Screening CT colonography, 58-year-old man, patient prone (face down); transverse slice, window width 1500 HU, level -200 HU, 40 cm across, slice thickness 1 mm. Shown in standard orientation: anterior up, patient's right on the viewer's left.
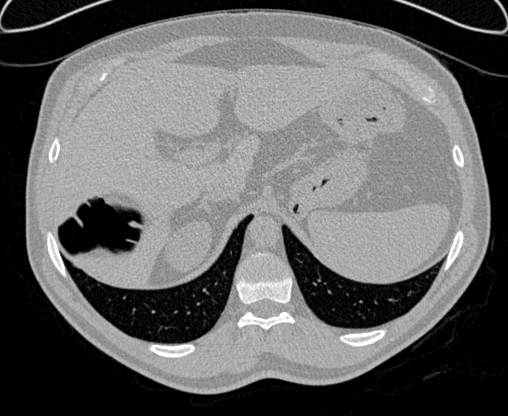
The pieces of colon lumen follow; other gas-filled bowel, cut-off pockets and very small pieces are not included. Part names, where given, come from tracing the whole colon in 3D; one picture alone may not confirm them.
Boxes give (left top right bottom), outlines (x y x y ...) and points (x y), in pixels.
Level: about 17 cm above the top of the iliac crests. The open lumen of the colon shows in one place.
Hepatic flexure, on the patient's right, at outline (100 198 117 212 133 211 139 215 140 222 134 219 127 222 130 227 138 229 137 240 125 238 126 242 133 244 128 249 112 250 97 243 87 251 71 253 60 240 59 227 72 218 82 228 83 221 77 214 79 208 83 204 90 207 92 201): 3.0 cm wide, filled with gas.
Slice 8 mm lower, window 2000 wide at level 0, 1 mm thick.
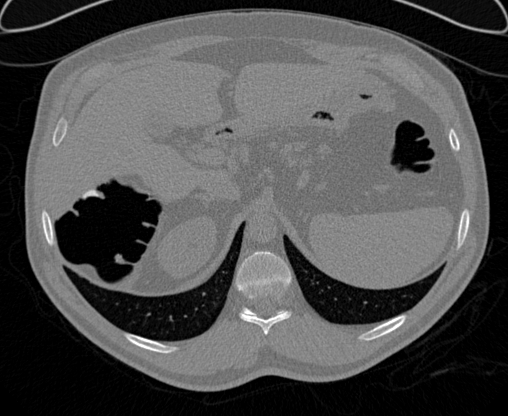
Colon lumen: 2 pieces.
Hepatic flexure, on the patient's right, at outline (112 181 146 195 144 200 154 200 160 211 156 224 144 220 140 223 154 230 147 242 134 240 145 246 136 261 125 259 119 252 114 254 113 262 130 265 129 272 107 281 94 265 74 263 63 255 55 223 68 212 78 217 79 211 73 207 80 199 103 200 106 196 98 187): 4.4 cm wide, gas, with bright residue at its wall. Splenic flexure, on the patient's left, at outline (405 121 414 123 422 129 423 134 414 140 417 142 427 139 428 144 426 147 433 152 433 155 429 159 416 160 412 163 413 165 428 165 429 167 424 171 415 171 409 167 400 168 402 165 399 162 392 163 396 147 396 131 399 125): 1.9 cm wide, gas-filled, no fluid.
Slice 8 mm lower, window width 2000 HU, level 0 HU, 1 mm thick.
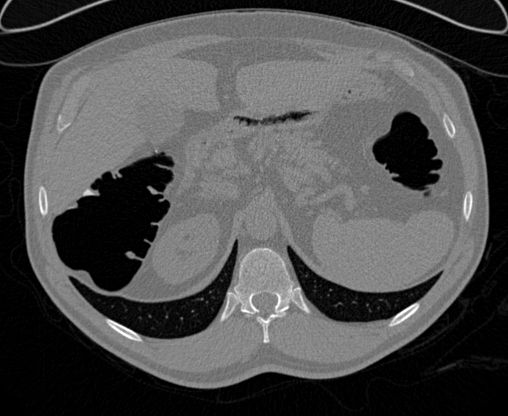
Colon lumen: 2 pieces.
Transverse colon running into the hepatic flexure, on the patient's right, at outline (153 156 164 156 172 162 153 163 169 170 171 178 162 191 150 184 145 187 152 195 162 195 157 201 166 200 169 206 160 219 149 223 157 227 151 241 142 240 149 244 144 256 132 250 124 252 127 258 140 261 130 280 115 290 102 288 88 271 74 269 61 259 53 238 54 220 67 210 76 209 81 198 98 197 99 189 91 186 103 174 109 172 113 179 121 178 121 169): 5.3 cm wide, gas-filled; some tagged residue lies along the wall. Splenic flexure, on the patient's left, at outline (406 112 416 116 427 130 426 138 432 141 436 149 430 158 441 161 439 168 428 172 438 175 438 178 426 183 423 189 394 180 400 175 390 172 386 168 387 163 379 162 373 151 375 143 389 134 394 118): 3.7 cm wide, gas only.